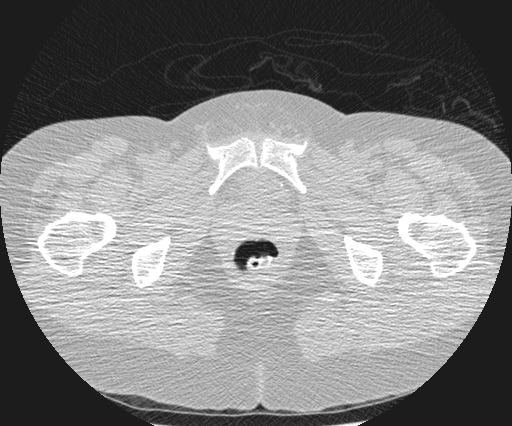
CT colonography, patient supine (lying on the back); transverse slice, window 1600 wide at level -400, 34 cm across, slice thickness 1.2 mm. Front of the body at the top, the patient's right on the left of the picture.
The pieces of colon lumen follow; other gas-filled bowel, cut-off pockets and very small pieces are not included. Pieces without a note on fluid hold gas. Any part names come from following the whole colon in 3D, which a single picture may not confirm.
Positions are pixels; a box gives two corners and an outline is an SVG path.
Level: about 17 cm below the iliac crests. The open lumen of the colon shows in one place.
Rectum, near the midline, at outline M247 241L270 242L275 247L277 253L274 256L268 254L265 251H261L258 257L252 254L245 258V264L241 265L244 268H241V265L237 263L239 262L234 260L237 258L236 251L240 246L244 244L249 245L253 243H248L246 242Z: 0.9 cm wide, gas-filled; some tagged residue lies along the wall.